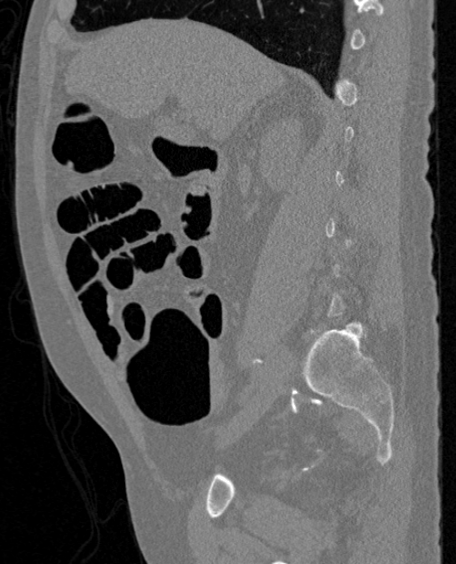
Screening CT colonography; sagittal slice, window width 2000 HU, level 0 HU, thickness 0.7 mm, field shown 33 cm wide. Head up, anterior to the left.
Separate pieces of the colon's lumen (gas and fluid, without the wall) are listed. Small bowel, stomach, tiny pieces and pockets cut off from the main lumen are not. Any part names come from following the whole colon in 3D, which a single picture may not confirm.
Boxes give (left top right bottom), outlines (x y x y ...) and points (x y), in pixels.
The fluid lies against the back wall of the bowel, so the patient is supine (lying on the back).
The plane lies 4 cm right of the midline. 3 separate pieces of colon lumen.
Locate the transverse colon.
(53 118 113 172), 3.2 cm wide, gas only; (66 104 87 116), 0.8 cm wide, gas-filled, no fluid.
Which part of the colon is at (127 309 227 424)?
Cecum, 6.4 cm wide, about 10% fluid, untagged (70 HU), up to 14 mm deep, fluid at (208 349 227 411).